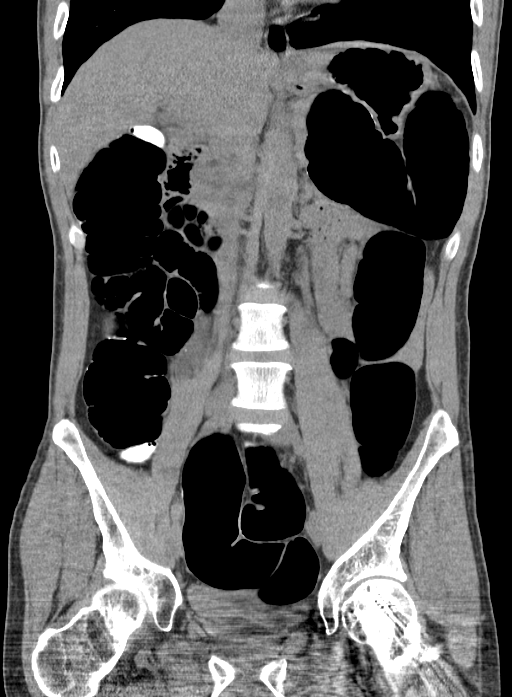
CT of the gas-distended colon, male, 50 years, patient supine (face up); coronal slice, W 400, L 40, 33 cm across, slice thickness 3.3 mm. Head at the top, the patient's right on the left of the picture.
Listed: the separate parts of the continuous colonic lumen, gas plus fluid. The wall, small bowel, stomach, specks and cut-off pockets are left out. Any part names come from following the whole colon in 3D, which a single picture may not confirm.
Pixels: a box is [left, top, right, bottom], an outline [x, y, x, y, ...], a point [x, y].
10 separate pieces of colon lumen.
Ascending colon near the right colic (hepatic) flexure, on the patient's right, at [74, 136, 163, 273]: 4.6 cm wide, gas-filled, no fluid. Ascending colon, on the patient's right, at [85, 337, 169, 446]: 3.9 cm wide, gas-filled, no fluid. Ascending colon near the cecum, on the patient's right, at [121, 445, 154, 461]: 1.1 cm wide, filled with fluid, contrast-tagged, about 880 HU. Right colic (hepatic) flexure running into the ascending colon, on the patient's right, at [133, 128, 162, 145]: 0.9 cm wide, fluid-filled, almost no gas, tagged bright, near 1330 HU. Sigmoid colon, on the patient's right, at outline [209, 439, 227, 441, 233, 447, 244, 477, 235, 519, 237, 533, 228, 546, 233, 548, 241, 541, 256, 546, 281, 546, 270, 571, 252, 587, 218, 587, 199, 577, 187, 561, 183, 478, 195, 447]: 3.9 cm wide, no fluid. Sigmoid colon, near the midline, at outline [259, 451, 271, 455, 278, 469, 285, 473, 300, 495, 304, 513, 301, 528, 296, 533, 274, 539, 255, 539, 243, 531, 242, 519, 246, 508, 259, 513, 269, 507, 254, 497, 265, 491, 264, 487, 253, 486, 250, 474, 249, 455]: 2.4 cm wide, gas-filled, no fluid. Sigmoid colon, near the midline, at outline [297, 538, 302, 538, 307, 543, 317, 561, 317, 572, 312, 588, 301, 598, 282, 603, 268, 600, 263, 590, 282, 566, 290, 543]: 2.4 cm wide, gas-filled, no fluid. Left colic (splenic) flexure running into the transverse colon, on the patient's left, at [306, 92, 467, 236]: 5.0 cm wide, no fluid. Junction of the sigmoid and descending colon, on the patient's left, at [351, 364, 413, 472]: 4.0 cm wide, filled with gas. Descending colon, on the patient's left, at [354, 234, 423, 357]: 4.2 cm wide, gas only.